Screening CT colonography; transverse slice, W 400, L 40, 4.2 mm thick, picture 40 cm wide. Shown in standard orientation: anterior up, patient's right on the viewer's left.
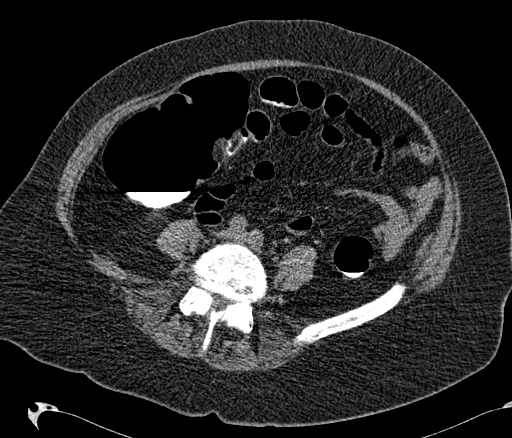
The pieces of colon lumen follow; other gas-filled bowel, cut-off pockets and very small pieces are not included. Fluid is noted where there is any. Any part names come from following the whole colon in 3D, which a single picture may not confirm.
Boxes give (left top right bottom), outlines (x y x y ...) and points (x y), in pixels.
Position: supine (lying on the back), as the fluid layers on the posterior side.
Level: about 1 cm below the iliac crests. Colon lumen: 2 pieces.
| Part | Side | Place | Width | Content |
| --- | --- | --- | --- | --- |
| stretch from the ascending colon to the cecum | on the patient's right | outline (218 74 241 77 247 95 241 121 229 136 220 134 211 144 209 156 215 167 207 175 196 176 188 193 177 201 153 206 128 194 110 178 104 163 113 135 138 114 148 110 159 114 172 96 178 95 184 104 195 107 195 99 181 88 206 76 214 81) | 6.9 cm | fluid fills about 5%, tagged bright, near 1030 HU, up to 13 mm deep, fluid at (127 190 188 206) |
| descending colon near the sigmoid colon | on the patient's left | (335 238 370 276) | 2.3 cm | 10% of it is fluid, tagged (560 HU), up to 5 mm deep, fluid at (344 270 361 276) |